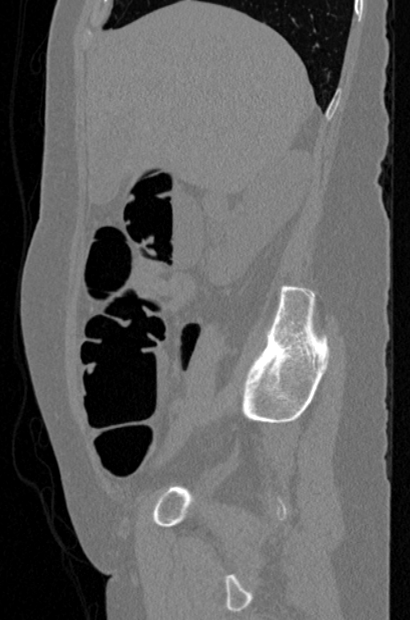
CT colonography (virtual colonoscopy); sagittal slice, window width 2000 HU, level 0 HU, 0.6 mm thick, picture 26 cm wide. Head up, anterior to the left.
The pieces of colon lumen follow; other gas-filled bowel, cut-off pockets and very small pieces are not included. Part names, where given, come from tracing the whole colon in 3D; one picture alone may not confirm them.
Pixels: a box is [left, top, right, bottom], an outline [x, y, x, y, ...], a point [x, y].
The fluid lies against the posterior wall of the bowel, so the patient is supine (lying on the back).
The plane lies 7 cm right of the midline. The open lumen of the colon shows in 4 places.
1. Ascending colon near the cecum: [81, 291, 173, 427]; 4.4 cm wide; about 5% fluid, not tagged, about -10 HU, up to 12 mm deep, fluid at [155, 365, 173, 405].
2. Transverse colon: [85, 227, 130, 297]; 2.7 cm wide; gas-filled, no fluid.
3. Cecum: [94, 425, 151, 476]; 2.7 cm wide; filled with gas.
4. Ascending colon: [124, 173, 208, 265]; 3.4 cm wide; 45% of it is fluid, not tagged, about 20 HU, up to 25 mm deep, fluid at [170, 173, 181, 190] and [169, 200, 208, 260].